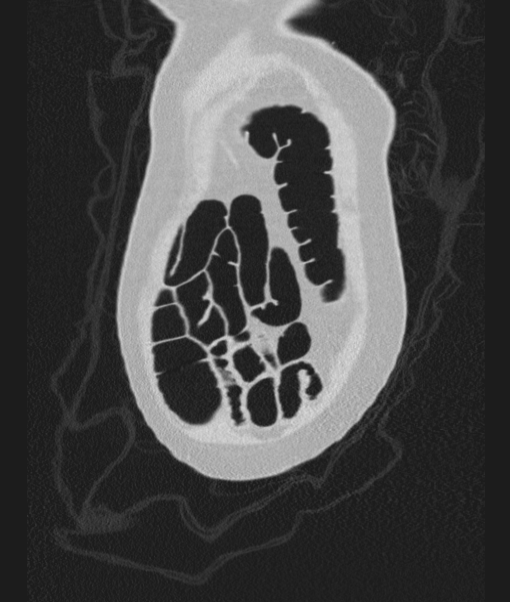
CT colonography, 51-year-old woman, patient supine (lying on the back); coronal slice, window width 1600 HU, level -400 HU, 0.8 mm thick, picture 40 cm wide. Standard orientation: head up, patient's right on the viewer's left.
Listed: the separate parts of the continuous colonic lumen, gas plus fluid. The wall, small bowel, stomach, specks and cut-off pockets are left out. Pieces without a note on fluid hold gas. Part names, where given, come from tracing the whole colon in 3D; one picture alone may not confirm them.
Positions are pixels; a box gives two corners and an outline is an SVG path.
4 separate pieces of colon lumen.
| Part | Side | Place | Width |
| --- | --- | --- | --- |
| loop of colon | on the patient's right | x1=153 y1=305 x2=184 y2=340 | 2.3 cm |
| loop of colon | on the patient's right | x1=153 y1=338 x2=219 y2=423 | 4.1 cm |
| loop of colon | on the patient's right | x1=157 y1=291 x2=172 y2=305 | 0.9 cm |
| loop of colon | on the patient's left | outline M275 106L310 114L327 134L323 148L331 162L322 172L331 181L330 212L336 216L335 247L343 268L334 299L324 294L332 278L317 284L307 275L306 264L316 259L302 260L300 247L312 239L297 240L298 226L288 220L298 210H285L279 195L288 183L276 181L275 169L292 140L280 145L273 131L275 151L264 157L245 128L255 114Z | 3.4 cm |